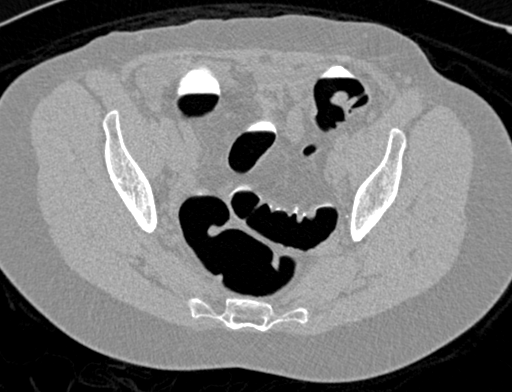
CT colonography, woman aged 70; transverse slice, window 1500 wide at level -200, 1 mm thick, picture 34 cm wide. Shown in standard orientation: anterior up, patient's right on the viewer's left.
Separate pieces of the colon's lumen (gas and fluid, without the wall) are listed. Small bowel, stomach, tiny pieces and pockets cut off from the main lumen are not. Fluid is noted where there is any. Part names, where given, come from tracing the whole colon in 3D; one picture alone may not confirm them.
In pixels: boxes by their left, top, right and bottom edges, outlines as x,y pairs in turn, points as (x, y).
Patient prone: fluid settles along the front wall.
Height: about 10 cm below the top of the iliac crests. Colon lumen: 5 pieces.
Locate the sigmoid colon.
Sigmoid colon near the rectum, near the midline, outline (200,197,217,198,228,211,222,224,208,226,209,237,226,230,245,233,271,251,269,263,275,271,279,270,282,257,293,262,289,279,273,292,262,295,226,286,223,274,209,270,188,243,180,222,179,212,185,201), 3.3 cm wide; near the midline, outline (259,122,269,122,274,125,274,138,271,144,248,169,244,171,234,169,229,162,230,152,234,143,246,132,248,127), 1.8 cm wide, fluid fills about 20%, tagged (820 HU), up to 9 mm deep, fluid at (l=246, t=122, r=275, b=134); near the midline, outline (247,192,258,198,253,206,255,210,266,204,271,213,284,212,288,217,294,214,297,223,305,217,311,221,318,209,334,209,334,227,324,239,306,249,274,241,251,227,246,216,242,218,235,212,232,206,234,195), 1.9 cm wide, gas-filled; some tagged residue lies along the wall; on the patient's left, outline (336,66,342,67,352,74,363,90,352,96,349,96,344,89,334,91,328,100,332,105,342,110,343,119,336,120,334,127,329,126,327,129,323,129,316,117,318,107,314,89,320,76,328,69), 1.6 cm wide, about 20% fluid, tagged bright, near 1040 HU, up to 9 mm deep, fluid at (l=320, t=66, r=354, b=79).
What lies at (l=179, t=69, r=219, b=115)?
Cecum, 2.6 cm wide, 60% of it is fluid, contrast-tagged, about 730 HU, up to 19 mm deep, fluid at (l=179, t=69, r=219, b=97).